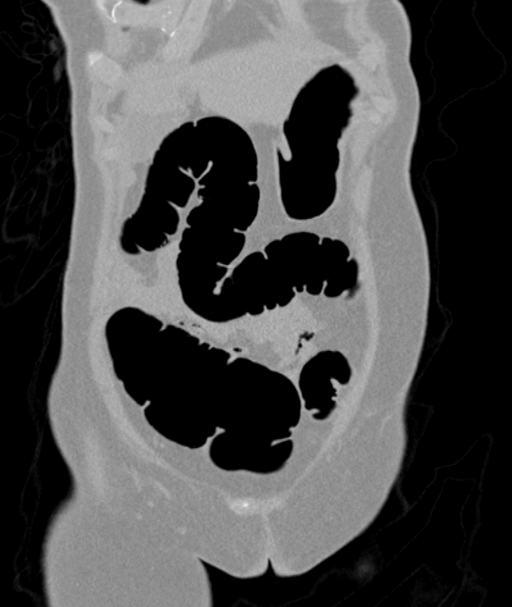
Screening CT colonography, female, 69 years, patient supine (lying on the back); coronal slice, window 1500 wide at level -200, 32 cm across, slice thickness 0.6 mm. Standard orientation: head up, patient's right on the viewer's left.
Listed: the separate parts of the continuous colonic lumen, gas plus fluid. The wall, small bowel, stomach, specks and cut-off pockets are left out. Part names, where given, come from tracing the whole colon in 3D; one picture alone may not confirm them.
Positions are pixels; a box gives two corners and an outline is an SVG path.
Colon lumen: 3 pieces.
1. Stretch from the ascending colon to the cecum, on the patient's right: outline M127 307L160 321L159 332L172 325L196 338L198 346L206 343L208 350L215 348L228 353L227 365L245 359L289 380L297 393L299 415L297 422L287 429L289 436L274 438L269 444L272 447L291 442L289 454L278 468L256 472L225 469L216 464L210 454L211 446L226 431L219 425L202 445L190 447L166 437L149 422L145 410L151 401L140 404L126 390L116 373L106 333L112 316Z; 5.4 cm wide; no fluid.
2. Transverse colon, across the midline: outline M212 117L247 134L256 177L246 182L258 190L252 221L245 230L232 229L243 234L241 249L227 264L215 263L226 269L212 294H220L247 256L260 252L267 260L271 242L302 232L315 234L318 245L324 238L343 243L346 262L356 265L351 290L326 295L323 279L318 294L305 283L301 291L294 285L286 304H264L259 313L225 320L196 313L184 300L177 260L183 232L191 227L187 218L204 201L198 192L206 186L199 181L212 168L211 159L197 177L189 165L177 166L192 179L193 189L182 206L167 201L178 219L174 232L163 233L167 241L151 250L136 244V253L124 249L125 223L141 205L163 141L185 123L196 127Z; 3.2 cm wide; gas only.
3. Sigmoid colon, on the patient's left: outline M326 351L339 352L343 356L349 375L347 381L343 383L334 377L329 378L335 394L330 399L334 404L323 418H316L314 415L320 410L306 408V401L300 387V375L307 362L318 353Z; 1.9 cm wide; no fluid.